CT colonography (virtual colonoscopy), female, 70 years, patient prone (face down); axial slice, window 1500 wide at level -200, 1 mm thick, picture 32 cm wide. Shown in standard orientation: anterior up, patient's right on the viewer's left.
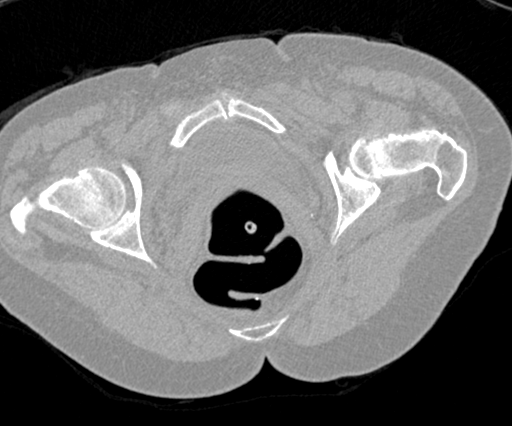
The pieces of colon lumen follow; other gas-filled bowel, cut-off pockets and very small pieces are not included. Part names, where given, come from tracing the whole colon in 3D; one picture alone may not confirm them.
Pixels: a box is [left, top, right, bottom], an outline [x, y, x, y, ...], a point [x, y].
Height: about 13 cm below the iliac crests. The open lumen of the colon shows in one place.
1. Loop of colon, near the midline: outline [242, 191, 268, 202, 280, 215, 282, 227, 263, 252, 290, 237, 301, 253, 295, 272, 284, 283, 264, 292, 231, 288, 226, 292, 236, 301, 259, 301, 254, 309, 209, 302, 194, 285, 199, 268, 209, 261, 250, 265, 266, 260, 263, 254, 217, 254, 209, 249, 214, 210]; 3.8 cm wide; gas only.